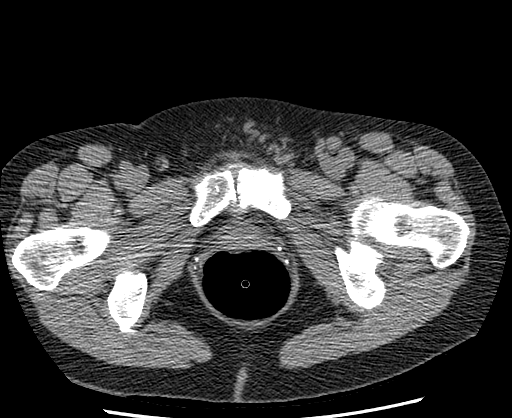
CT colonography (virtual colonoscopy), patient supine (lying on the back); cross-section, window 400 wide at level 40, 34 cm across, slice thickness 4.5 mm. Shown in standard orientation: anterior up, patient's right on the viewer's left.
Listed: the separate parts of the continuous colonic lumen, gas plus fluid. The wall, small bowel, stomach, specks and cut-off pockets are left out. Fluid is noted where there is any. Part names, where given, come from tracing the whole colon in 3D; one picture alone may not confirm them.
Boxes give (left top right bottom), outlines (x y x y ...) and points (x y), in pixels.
The slice lies about 16 cm below the iliac crests. One piece of colon lumen.
1. Rectum, near the midline: (204 253 287 317); 4.1 cm wide.